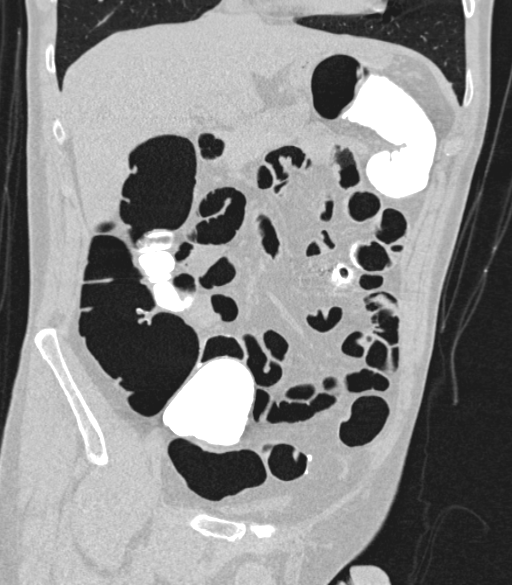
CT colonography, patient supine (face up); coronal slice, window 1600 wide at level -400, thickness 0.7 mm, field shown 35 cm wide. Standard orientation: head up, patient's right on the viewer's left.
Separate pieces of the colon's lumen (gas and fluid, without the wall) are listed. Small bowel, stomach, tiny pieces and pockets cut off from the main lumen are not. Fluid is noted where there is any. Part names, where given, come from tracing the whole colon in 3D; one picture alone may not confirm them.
Boxes give (left top right bottom), outlines (x y x y ...) and points (x y), in pixels.
8 separate pieces of colon lumen.
1. Ascending colon, on the patient's right: outline (95 236 112 236 125 245 132 266 141 276 138 282 151 295 154 305 149 310 139 306 134 309 137 315 143 315 136 320 139 325 146 321 150 326 156 314 168 313 178 316 196 335 198 352 193 366 153 415 143 415 132 407 128 398 134 391 120 384 121 376 107 373 79 331 81 313 93 308 81 307 83 285 106 284 114 279 84 279); 4.8 cm wide; gas-filled; some tagged residue lies along the wall.
2. Transverse colon near the hepatic flexure, on the patient's right: outline (164 135 187 139 195 158 195 181 184 221 177 228 149 230 171 232 161 250 173 260 166 280 182 301 189 299 189 304 179 311 158 303 139 259 143 253 131 237 132 225 120 215 121 201 131 201 123 195 124 183 138 172 135 164 130 167 130 154 148 140); 4.2 cm wide; about 25% fluid, contrast-tagged, about 1690 HU, fluid at (137 231 189 311).
3. Cecum, near the midline: (165 360 252 444); 4.5 cm wide; filled with fluid, tagged bright, near 1800 HU.
4. Sigmoid colon, on the patient's right: outline (175 439 186 440 208 453 251 451 260 459 265 478 258 485 244 487 218 500 205 498 188 485 174 465 168 448); 3.1 cm wide.
5. Sigmoid colon, near the midline: (268 444 306 480); 1.7 cm wide; gas, with bright residue at its wall.
6. Transverse colon near the splenic flexure, on the patient's left: (312 55 358 118); 2.9 cm wide.
7. Sigmoid colon, on the patient's left: (340 396 388 445); 2.3 cm wide.
8. Transverse colon, on the patient's left: outline (371 75 386 77 413 99 434 133 425 185 398 198 380 192 369 179 367 167 374 154 393 151 393 155 405 145 394 144 371 127 343 117); 3.4 cm wide; filled with fluid, tagged (870 HU).